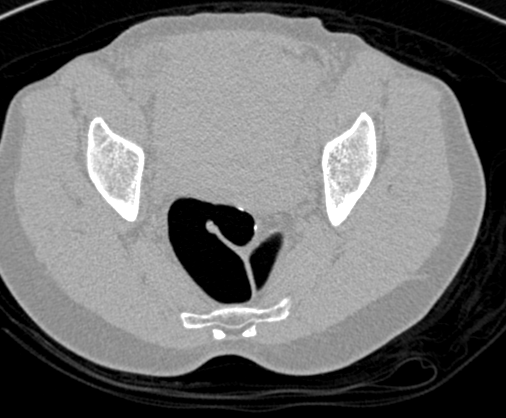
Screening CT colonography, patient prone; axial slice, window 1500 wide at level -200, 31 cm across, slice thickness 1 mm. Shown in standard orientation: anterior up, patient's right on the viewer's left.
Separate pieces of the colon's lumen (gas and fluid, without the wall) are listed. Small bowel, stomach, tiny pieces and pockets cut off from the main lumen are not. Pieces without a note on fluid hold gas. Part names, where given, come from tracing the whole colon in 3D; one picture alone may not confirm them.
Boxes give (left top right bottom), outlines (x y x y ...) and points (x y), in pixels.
Height: about 10 cm below the iliac crests. The open lumen of the colon shows in 2 places.
1. Colon, on the patient's right: (168 199 253 302); 2.9 cm wide.
2. Colon, near the midline: outline (275 237 279 239 277 241 279 242 278 247 276 248 277 251 275 252 273 262 265 280 259 287 257 287 250 258 263 243 268 242); 1.3 cm wide.